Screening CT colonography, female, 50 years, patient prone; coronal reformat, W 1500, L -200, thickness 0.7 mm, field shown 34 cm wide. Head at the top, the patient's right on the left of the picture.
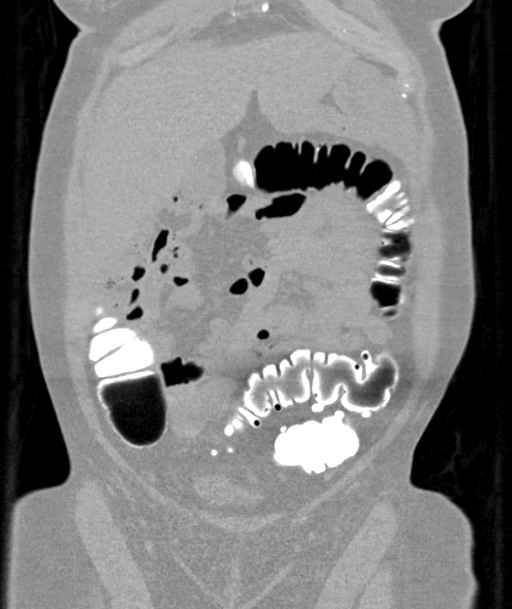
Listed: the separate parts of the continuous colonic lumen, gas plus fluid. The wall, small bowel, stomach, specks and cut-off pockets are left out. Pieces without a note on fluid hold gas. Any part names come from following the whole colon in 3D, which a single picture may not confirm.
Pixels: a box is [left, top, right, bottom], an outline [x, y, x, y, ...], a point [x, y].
Colon lumen: 8 pieces.
Cecum, on the patient's right, at outline [124, 328, 130, 329, 140, 340, 149, 344, 154, 354, 153, 361, 140, 369, 107, 376, 97, 375, 96, 366, 110, 354, 93, 359, 90, 355, 91, 349]: 2.4 cm wide, fluid-filled, almost no gas, tagged bright, near 1020 HU. Upper cecum or lowest ascending colon, on the patient's right, at [94, 317, 116, 331]: 0.6 cm wide, filled with fluid, tagged bright, near 1120 HU. Cecum, on the patient's right, at [99, 372, 164, 446]: 3.5 cm wide, gas, with bright residue at its wall. Sigmoid colon, on the patient's left, at outline [297, 350, 322, 353, 327, 359, 330, 354, 347, 356, 360, 363, 361, 380, 373, 356, 389, 356, 396, 376, 385, 404, 374, 410, 347, 406, 341, 400, 340, 387, 337, 399, 320, 410, 314, 396, 315, 380, 309, 376, 309, 399, 285, 406, 279, 398, 275, 399, 264, 416, 256, 415, 249, 407, 253, 423, 244, 421, 239, 408, 251, 388, 250, 379, 270, 365, 279, 368]: 2.5 cm wide, part gas, part fluid. Transverse colon, on the patient's left, at outline [281, 142, 290, 143, 293, 148, 297, 145, 299, 152, 304, 142, 310, 143, 314, 151, 324, 146, 327, 154, 333, 146, 343, 145, 349, 151, 343, 165, 345, 170, 350, 167, 355, 153, 360, 152, 364, 159, 359, 175, 367, 165, 379, 160, 386, 164, 390, 178, 366, 197, 360, 195, 356, 185, 346, 185, 342, 179, 321, 187, 308, 185, 305, 189, 299, 186, 269, 191, 257, 184, 255, 160, 263, 148, 270, 146, 275, 150]: 2.7 cm wide, a trace of fluid. Sigmoid colon, on the patient's left, at [274, 412, 357, 472]: 3.3 cm wide, filled with fluid, tagged bright, near 1030 HU. Transverse colon, on the patient's left, at outline [395, 181, 399, 182, 400, 187, 398, 191, 402, 194, 402, 198, 405, 201, 395, 209, 397, 212, 403, 213, 401, 216, 402, 220, 412, 220, 402, 229, 388, 228, 390, 224, 388, 220, 380, 221, 374, 212, 366, 208, 368, 203, 373, 201, 386, 187]: 1.8 cm wide, filled with fluid, contrast-tagged, about 780 HU. Transverse colon, on the patient's left, at [371, 261, 401, 305]: 1.6 cm wide, both gas and fluid.